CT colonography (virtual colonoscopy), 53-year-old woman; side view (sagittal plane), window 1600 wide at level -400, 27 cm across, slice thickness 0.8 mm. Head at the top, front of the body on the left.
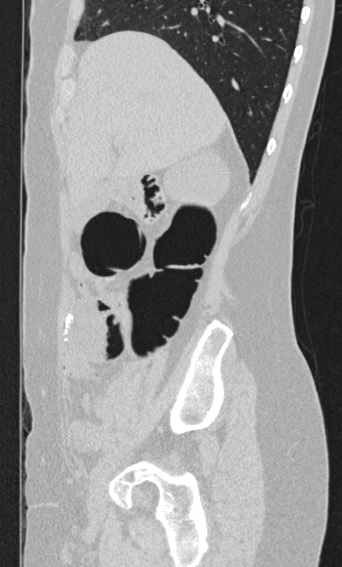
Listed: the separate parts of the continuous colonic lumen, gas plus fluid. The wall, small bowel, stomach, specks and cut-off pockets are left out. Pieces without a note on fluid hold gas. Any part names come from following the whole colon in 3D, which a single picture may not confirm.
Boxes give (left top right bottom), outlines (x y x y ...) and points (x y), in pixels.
The fluid lies against the anterior wall of the bowel, so the patient is prone.
The plane lies 7 cm right of the midline. Colon lumen: 3 pieces.
1. Cecum: (80 315 122 358); 2.4 cm wide; about 70% fluid, untagged (20 HU), up to 23 mm deep, fluid at (80 315 109 358).
2. Transverse colon: (81 212 145 275); 4.2 cm wide.
3. Ascending colon near the cecum: outline (189 206 210 213 215 225 214 243 201 263 164 266 181 270 200 268 201 275 193 280 197 285 186 311 181 317 171 316 178 322 174 333 163 334 165 342 142 355 132 344 133 314 128 300 131 281 147 274 151 278 164 270 154 262 157 239 170 227 176 213); 3.7 cm wide.